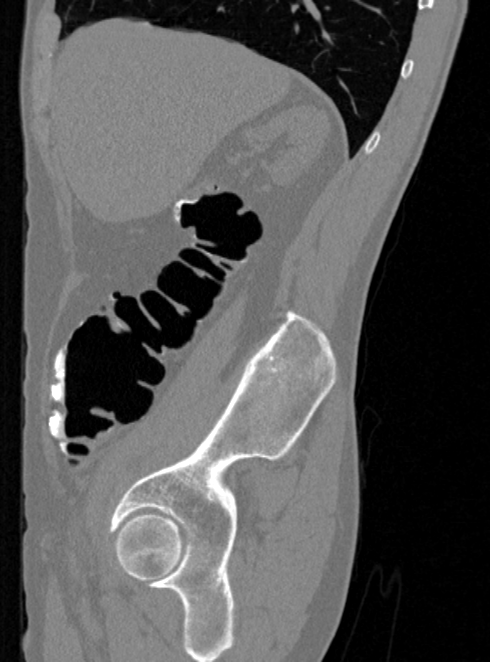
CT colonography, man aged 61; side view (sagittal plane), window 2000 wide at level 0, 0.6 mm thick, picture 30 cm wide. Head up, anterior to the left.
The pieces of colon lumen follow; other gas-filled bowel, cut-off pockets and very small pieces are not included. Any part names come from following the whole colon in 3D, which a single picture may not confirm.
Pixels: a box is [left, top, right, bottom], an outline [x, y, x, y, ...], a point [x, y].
Position: prone (face down), as the fluid layers on the anterior side.
The plane lies 7 cm right of the midline. 3 separate pieces of colon lumen.
1. Stretch from the ascending colon to the cecum: outline [175, 261, 219, 284, 210, 308, 181, 346, 161, 344, 158, 352, 140, 343, 164, 370, 157, 384, 135, 381, 151, 391, 145, 412, 124, 423, 113, 410, 93, 405, 88, 412, 111, 425, 93, 436, 67, 436, 68, 444, 87, 451, 65, 453, 49, 428, 51, 416, 69, 413, 52, 399, 59, 348, 94, 315, 105, 317, 114, 333, 131, 332, 115, 311, 115, 292, 133, 297, 157, 330, 161, 325, 141, 299, 147, 291, 157, 292, 184, 317, 189, 307, 158, 286, 164, 267]; 4.6 cm wide; 10% of it is fluid, contrast-tagged, about 900 HU, up to 11 mm deep, fluid at [51, 345, 68, 410] and [49, 414, 68, 453].
2. Ascending colon: outline [184, 249, 195, 249, 199, 253, 203, 254, 206, 258, 209, 259, 214, 266, 218, 267, 224, 272, 222, 280, 218, 280, 204, 268, 199, 268, 198, 266, 191, 265, 188, 261, 184, 260, 179, 255, 181, 251, 183, 251]; 0.8 cm wide; filled with gas.
3. Ascending colon near the hepatic flexure: outline [221, 193, 237, 196, 241, 205, 235, 214, 241, 216, 251, 211, 260, 225, 259, 237, 245, 246, 245, 253, 238, 260, 199, 247, 197, 244, 215, 248, 217, 244, 206, 238, 194, 237, 196, 226, 183, 227, 181, 222, 183, 205, 195, 205, 203, 196]; 2.6 cm wide; gas-filled; some tagged residue lies along the wall.